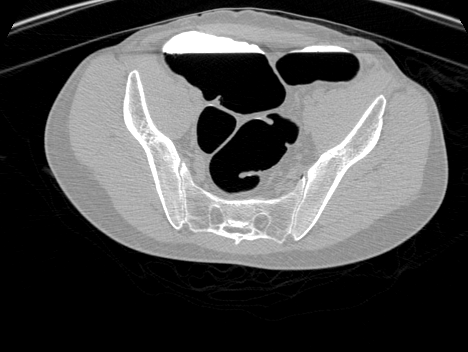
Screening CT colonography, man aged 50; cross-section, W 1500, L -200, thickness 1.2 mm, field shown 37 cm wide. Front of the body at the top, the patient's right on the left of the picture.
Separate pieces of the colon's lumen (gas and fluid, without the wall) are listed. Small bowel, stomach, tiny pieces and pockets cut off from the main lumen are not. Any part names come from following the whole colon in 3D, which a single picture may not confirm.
Boxes give (left top right bottom), outlines (x y x y ...) and points (x y), in pixels.
Position: prone (face down), as the fluid layers on the front side.
Height: about 9 cm below the iliac crests. The open lumen of the colon shows in 4 places.
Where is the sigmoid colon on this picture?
On the patient's right, (197 107 235 152), 2.6 cm wide, filled with gas; near the midline, outline (270 114 276 114 297 127 294 141 284 142 285 151 271 166 238 173 240 179 258 177 251 188 237 191 221 188 210 172 213 156 245 123 260 120 272 125 274 120 267 116), 3.7 cm wide, gas-filled, no fluid; on the patient's left, (276 46 358 84), 2.7 cm wide, fluid fills about 15%, tagged (980 HU), up to 6 mm deep, fluid at (298 46 350 53).
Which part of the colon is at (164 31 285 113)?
Cecum, 4.6 cm wide, about 25% fluid, tagged bright, near 1230 HU, up to 20 mm deep, fluid at (164 31 262 56).